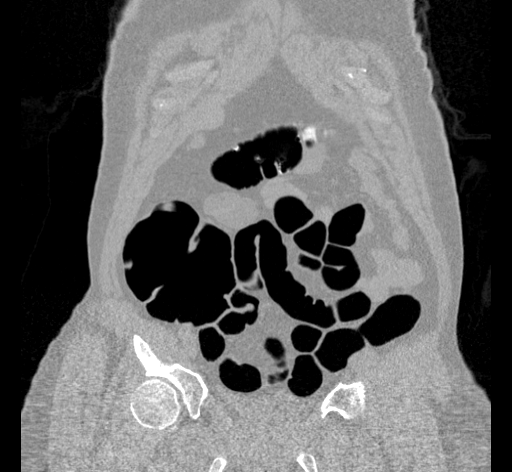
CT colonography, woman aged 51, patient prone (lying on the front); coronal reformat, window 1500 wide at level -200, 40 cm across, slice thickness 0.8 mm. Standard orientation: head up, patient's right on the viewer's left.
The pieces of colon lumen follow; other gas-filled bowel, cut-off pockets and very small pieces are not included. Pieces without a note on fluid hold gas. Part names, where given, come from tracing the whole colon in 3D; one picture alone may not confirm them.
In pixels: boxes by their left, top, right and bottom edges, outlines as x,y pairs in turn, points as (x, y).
3 separate pieces of colon lumen.
1. Cecum, on the patient's right: (l=123, t=202, r=235, b=325); 4.8 cm wide.
2. Transverse colon, near the midline: outline (280,129,295,131,301,147,300,158,292,167,282,171,284,161,274,160,276,174,267,177,260,165,258,168,262,178,255,184,239,188,214,176,212,166,220,157,229,152,239,152,240,144); 2.8 cm wide; almost all gas.
3. Sigmoid colon, on the patient's left: outline (399,295,409,296,419,305,418,316,409,330,381,344,372,344,362,334,363,345,349,354,345,366,336,371,331,371,321,363,315,353,328,333,340,329,358,332,380,305); 2.8 cm wide.